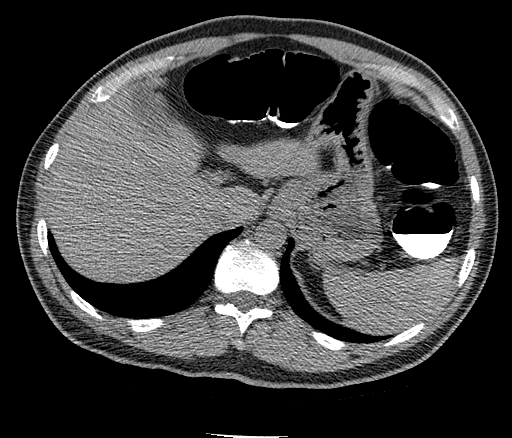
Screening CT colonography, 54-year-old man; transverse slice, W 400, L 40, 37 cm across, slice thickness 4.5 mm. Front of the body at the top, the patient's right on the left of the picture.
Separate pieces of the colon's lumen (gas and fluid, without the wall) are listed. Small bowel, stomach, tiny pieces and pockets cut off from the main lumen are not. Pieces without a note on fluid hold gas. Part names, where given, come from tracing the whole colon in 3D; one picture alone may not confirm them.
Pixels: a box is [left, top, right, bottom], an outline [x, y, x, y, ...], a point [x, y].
Patient supine (face up): fluid settles along the posterior wall.
Height: about 16 cm above the top of the iliac crests. The open lumen of the colon shows in 4 places.
Transverse colon, across the midline, at [185, 50, 327, 123]: 4.1 cm wide, a little fluid, up to 4 mm deep, fluid at [242, 119, 255, 123]. Splenic flexure running into the transverse colon, on the patient's left, at [371, 106, 455, 182]: 4.0 cm wide, gas, with bright residue at its wall. Transverse colon, on the patient's left, at [372, 103, 392, 118]: 0.6 cm wide. Descending colon near the splenic flexure, on the patient's left, at [394, 210, 450, 257]: 3.1 cm wide, about 60% fluid, tagged (1080 HU), up to 19 mm deep, fluid at [394, 231, 450, 257].